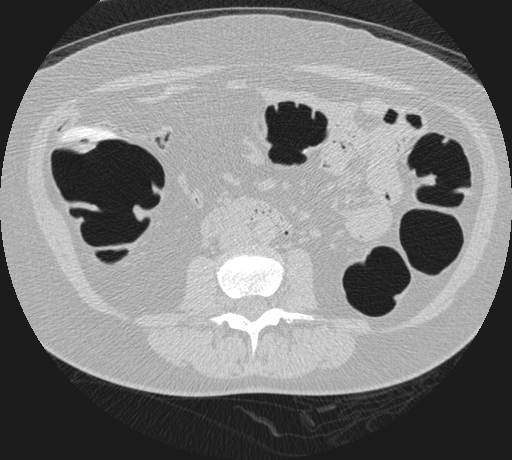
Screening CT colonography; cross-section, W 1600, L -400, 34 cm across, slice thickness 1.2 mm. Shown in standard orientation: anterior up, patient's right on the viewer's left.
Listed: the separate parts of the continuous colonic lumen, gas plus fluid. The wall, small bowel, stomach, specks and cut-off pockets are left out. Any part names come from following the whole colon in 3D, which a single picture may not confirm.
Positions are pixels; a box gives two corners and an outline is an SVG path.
The fluid lies against the anterior wall of the bowel, so the patient is prone.
Level: about 4 cm above the iliac crests. The open lumen of the colon shows in 6 places.
Ascending colon near the cecum, on the patient's right, at outline M95 128L108 130L120 141L143 149L163 172L162 186L152 180L150 183L158 202L149 208L138 203L132 206L135 219H148V223L128 242L88 243L81 231L84 217L74 216L70 210H102L95 203L66 199L53 174V152L62 145L63 151L88 153L99 143L94 139Z: 4.5 cm wide, under 5% fluid, contrast-tagged, about 300 HU, up to 10 mm deep, fluid at x1=94 y1=128 x2=119 y2=142. Ascending colon near the hepatic flexure, on the patient's right, at x1=96 y1=250 x2=126 y2=261: 0.7 cm wide, filled with gas. Transverse colon, on the patient's left, at x1=266 y1=102 x2=326 y2=164: 2.9 cm wide, gas-filled, no fluid. Descending colon, on the patient's left, at x1=343 y1=247 x2=409 y2=315: 3.1 cm wide, gas only. Transverse colon, on the patient's left, at x1=400 y1=210 x2=462 y2=274: 3.7 cm wide, no fluid. Transverse colon, on the patient's left, at x1=408 y1=133 x2=469 y2=206: 2.3 cm wide, filled with gas.